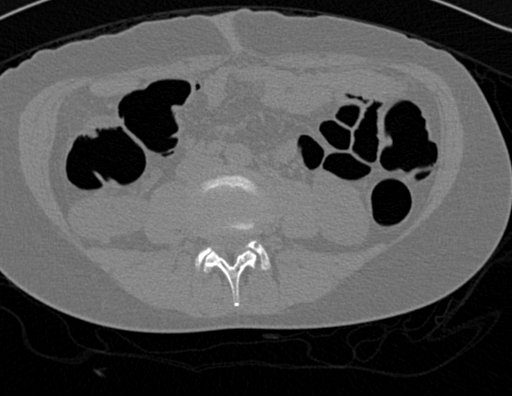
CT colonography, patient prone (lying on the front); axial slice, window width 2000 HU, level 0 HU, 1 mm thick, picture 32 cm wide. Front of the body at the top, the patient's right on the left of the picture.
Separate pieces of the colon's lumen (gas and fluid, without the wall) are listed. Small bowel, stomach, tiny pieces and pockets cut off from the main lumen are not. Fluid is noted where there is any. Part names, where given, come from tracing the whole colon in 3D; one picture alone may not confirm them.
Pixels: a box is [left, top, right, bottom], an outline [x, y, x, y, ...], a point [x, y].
Height: about 2 cm above the iliac crests. The open lumen of the colon shows in 4 places.
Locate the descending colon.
On the patient's left, [372, 180, 410, 224], 2.4 cm wide.
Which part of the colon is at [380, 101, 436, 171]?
Transverse colon, 2.3 cm wide.
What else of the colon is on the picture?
Ascending colon, on the patient's right, [67, 127, 144, 188], 2.9 cm wide.
Transverse colon near the right colic (hepatic) flexure, on the patient's right, outline [164, 80, 184, 81, 189, 84, 189, 92, 181, 104, 174, 103, 169, 107, 177, 127, 169, 137, 176, 139, 175, 144, 164, 151, 156, 151, 150, 149, 127, 127, 124, 116, 119, 114, 119, 104, 132, 92, 142, 91, 152, 83], 2.9 cm wide.